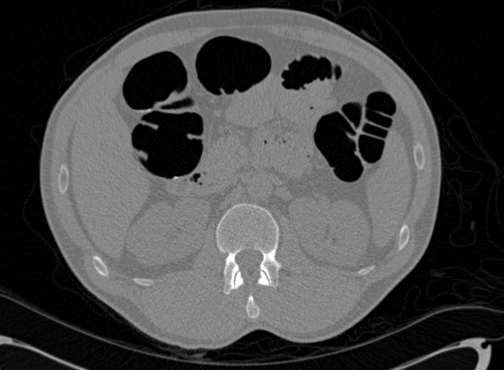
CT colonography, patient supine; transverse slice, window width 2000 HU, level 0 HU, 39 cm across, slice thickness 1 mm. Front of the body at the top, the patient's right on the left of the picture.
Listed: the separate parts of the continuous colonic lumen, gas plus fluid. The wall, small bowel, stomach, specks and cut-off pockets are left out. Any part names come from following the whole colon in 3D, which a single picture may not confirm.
Boxes give (left top right bottom), outlines (x y x y ...) and points (x y), in pixels.
Height: about 9 cm above the top of the iliac crests. Colon lumen: 9 pieces.
1. Transverse colon near the hepatic flexure, on the patient's right: (123 52 186 108); 3.4 cm wide; gas-filled, no fluid.
2. Hepatic flexure running into the ascending colon, on the patient's right: (132 111 202 177); 3.6 cm wide; filled with gas.
3. Hepatic flexure, on the patient's right: (162 99 191 108); 0.4 cm wide; gas-filled, no fluid.
4. Transverse colon, near the midline: (196 36 270 94); 4.0 cm wide; filled with gas.
5. Descending colon, on the patient's left: outline (335 112 342 116 354 132 353 134 347 130 344 131 354 143 353 154 358 158 362 167 360 175 350 181 340 178 335 173 335 167 330 165 314 138 320 119); 2.4 cm wide; no fluid.
6. Descending colon, on the patient's left: outline (349 103 357 105 360 110 359 121 356 126 342 109 344 105); 1.1 cm wide; no fluid.
7. Descending colon, on the patient's left: (359 135 383 162); 1.7 cm wide; gas only.
8. Descending colon, on the patient's left: (363 124 386 137); 0.6 cm wide; gas-filled, no fluid.
9. Descending colon, on the patient's left: (366 92 395 126); 1.5 cm wide; filled with gas.